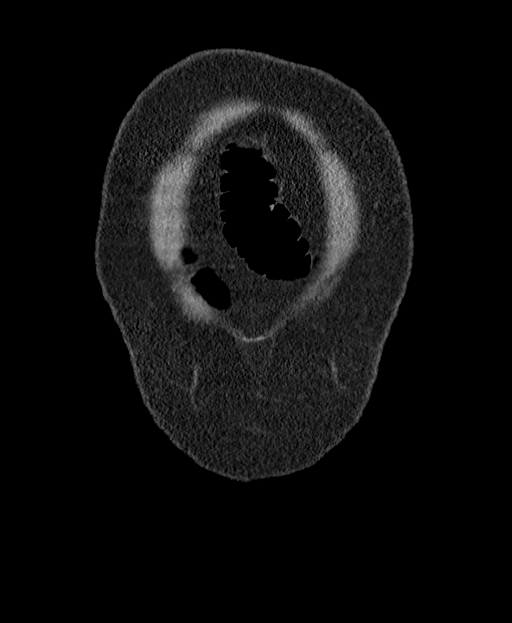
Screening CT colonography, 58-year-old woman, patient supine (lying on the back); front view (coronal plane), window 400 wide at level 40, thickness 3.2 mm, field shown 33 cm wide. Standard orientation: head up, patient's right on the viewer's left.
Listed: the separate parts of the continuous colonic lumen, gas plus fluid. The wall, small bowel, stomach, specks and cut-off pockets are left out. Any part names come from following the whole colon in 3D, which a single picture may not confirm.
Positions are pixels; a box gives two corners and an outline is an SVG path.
2 separate pieces of colon lumen.
1. Colonic loop, near the midline: x1=202 y1=276 x2=224 y2=301; 0.8 cm wide; no fluid.
2. Colonic loop, near the midline: outline M236 152L258 159L270 171L265 180L273 186L274 194L269 197L272 201L266 205L267 211L272 213L277 206L282 207L287 215L282 221L295 226L297 235L293 243L296 247L301 242L304 245L299 261L308 260L304 269L282 275L263 272L249 261L252 253L242 254L240 245L233 244L227 236L225 228L229 221L223 213L228 208L223 206L222 199L233 190L224 189L223 180L233 172L225 164L227 155Z; 3.0 cm wide; gas only.